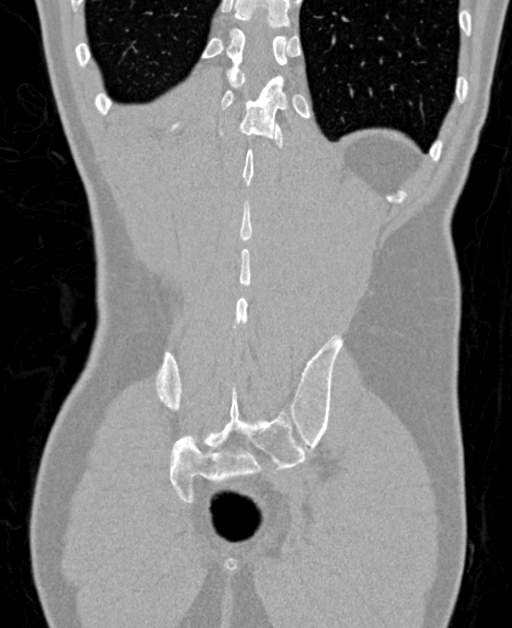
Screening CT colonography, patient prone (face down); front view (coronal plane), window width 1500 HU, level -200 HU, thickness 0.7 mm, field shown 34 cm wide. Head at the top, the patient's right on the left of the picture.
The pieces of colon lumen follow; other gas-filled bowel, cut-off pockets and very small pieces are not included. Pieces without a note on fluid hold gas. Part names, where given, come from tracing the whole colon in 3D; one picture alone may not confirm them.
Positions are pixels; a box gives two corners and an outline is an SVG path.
Colon lumen: one piece.
1. Rectum, near the midline: x1=211 y1=493 x2=259 y2=541; 2.8 cm wide.